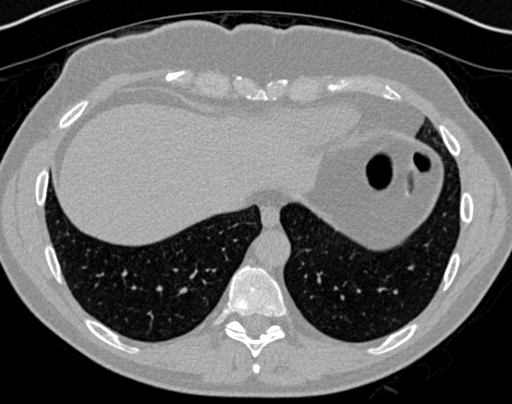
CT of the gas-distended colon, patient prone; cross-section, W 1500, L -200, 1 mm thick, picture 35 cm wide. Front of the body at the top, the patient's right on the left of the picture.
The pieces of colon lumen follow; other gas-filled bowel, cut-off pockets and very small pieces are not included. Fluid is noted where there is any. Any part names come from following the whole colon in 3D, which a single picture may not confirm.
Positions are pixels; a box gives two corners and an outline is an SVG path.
The slice lies about 23 cm above the iliac crests. The open lumen of the colon shows in 2 places.
1. Left colic (splenic) flexure, on the patient's left: x1=367 y1=155 x2=391 y2=188; 1.7 cm wide.
2. Left colic (splenic) flexure, on the patient's left: x1=414 y1=153 x2=429 y2=171; 0.9 cm wide.